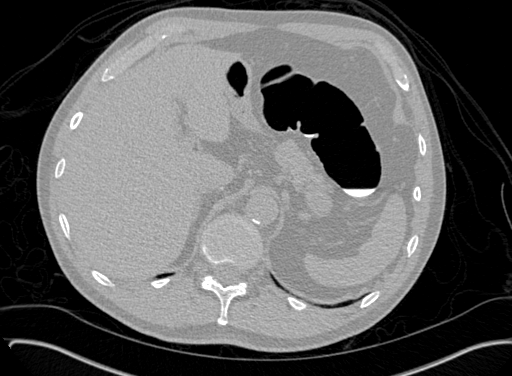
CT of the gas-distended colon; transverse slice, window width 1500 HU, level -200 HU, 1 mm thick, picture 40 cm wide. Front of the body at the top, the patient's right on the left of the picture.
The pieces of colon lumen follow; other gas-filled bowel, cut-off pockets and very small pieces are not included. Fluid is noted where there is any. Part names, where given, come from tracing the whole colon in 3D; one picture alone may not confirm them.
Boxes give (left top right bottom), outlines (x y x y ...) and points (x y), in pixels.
Position: supine, as the fluid layers on the posterior side.
Level: about 18 cm above the iliac crests. 2 separate pieces of colon lumen.
| Part | Side | Place | Width | Content |
| --- | --- | --- | --- | --- |
| transverse colon | on the patient's left | outline (280 66 288 66 290 70 268 81 262 83 261 82 262 78 268 72) | 0.7 cm | gas |
| splenic flexure running into the transverse colon | on the patient's left | outline (294 75 308 78 314 86 325 82 335 87 357 108 362 117 359 125 367 131 379 157 379 179 370 193 351 195 327 173 311 144 318 132 303 132 298 119 294 129 288 125 278 130 269 125 261 90) | 4.2 cm | under 5% fluid, tagged (1020 HU), up to 8 mm deep, fluid at (343 187 374 196) |